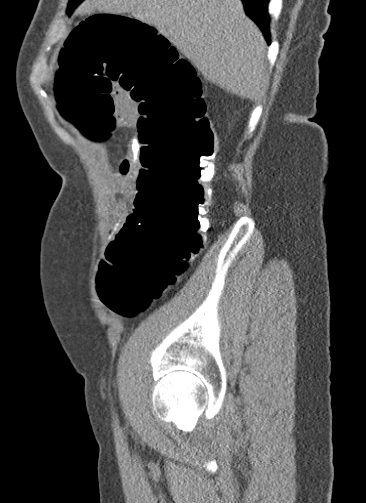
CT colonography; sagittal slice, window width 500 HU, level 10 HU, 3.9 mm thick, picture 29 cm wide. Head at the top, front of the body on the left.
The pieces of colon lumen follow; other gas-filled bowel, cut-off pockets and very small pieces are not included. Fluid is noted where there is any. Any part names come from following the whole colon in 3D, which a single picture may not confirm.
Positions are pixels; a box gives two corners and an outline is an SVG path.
Patient supine (lying on the back): fluid settles along the back wall.
The plane lies 9 cm right of the midline. The open lumen of the colon shows in one place.
Colonic loop at outline M94 15L137 20L169 43L166 49L177 53L170 65L187 62L199 81L200 94L191 98L201 99L205 110L193 120L205 118L212 135L211 153L198 157L213 165V173L210 180L195 181L202 188L197 251L182 256L186 266L174 280L128 315L101 299L97 277L102 261L117 267L106 250L135 214L140 170L151 169L133 159L132 148L151 144L133 141L139 138V119L149 117L139 111L147 99H135L136 85L125 88L124 73L113 79L102 60L99 73L90 75L110 83L109 91L97 93L111 98L114 124L96 138L61 112L56 94L65 43Z: 5.3 cm wide, under 5% fluid, tagged (800 HU), up to 14 mm deep, fluid at x1=132 y1=145 x2=141 y2=160 and x1=196 y1=159 x2=213 y2=180.